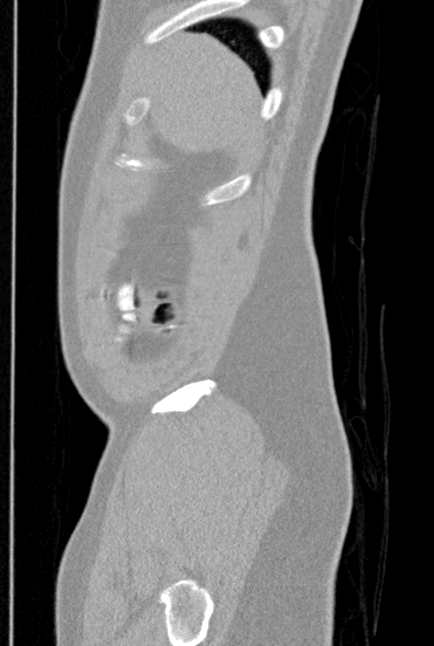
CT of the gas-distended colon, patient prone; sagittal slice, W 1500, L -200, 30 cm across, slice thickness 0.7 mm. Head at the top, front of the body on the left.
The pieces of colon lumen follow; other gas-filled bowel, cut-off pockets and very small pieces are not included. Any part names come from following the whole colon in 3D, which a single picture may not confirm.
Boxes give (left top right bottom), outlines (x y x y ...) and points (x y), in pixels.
The plane lies 14 cm right of the midline. Colon lumen: 2 pieces.
1. Cecum: (118 297 131 306); 0.7 cm wide; filled with fluid, tagged bright, near 560 HU.
2. Cecum: (156 304 166 321); 0.5 cm wide; gas only.